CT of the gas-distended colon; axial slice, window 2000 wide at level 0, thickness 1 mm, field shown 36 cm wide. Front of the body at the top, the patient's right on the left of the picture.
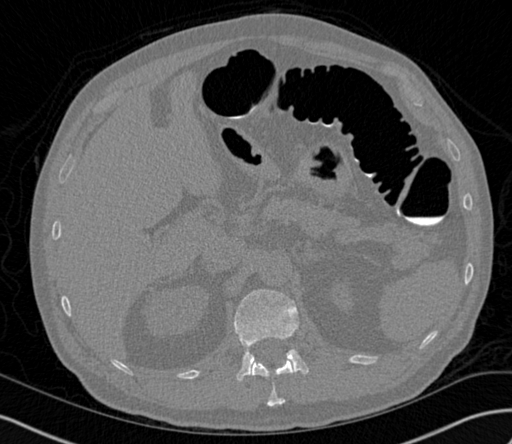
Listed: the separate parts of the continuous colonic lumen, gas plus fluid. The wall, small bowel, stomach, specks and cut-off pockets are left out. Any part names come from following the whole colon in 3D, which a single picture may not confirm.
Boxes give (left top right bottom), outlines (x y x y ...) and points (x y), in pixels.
The fluid lies against the back wall of the bowel, so the patient is supine.
The slice lies about 13 cm above the top of the iliac crests. The open lumen of the colon shows in 3 places.
| Part | Side | Place | Width | Content |
| --- | --- | --- | --- | --- |
| transverse colon | near the midline | (203 50 274 115) | 3.5 cm | gas-filled; some tagged residue lies along the wall |
| splenic flexure running into the transverse colon | on the patient's left | outline (334 65 360 71 376 82 400 113 399 121 409 126 407 134 415 138 404 150 416 148 409 160 419 156 421 159 402 180 393 204 385 199 391 189 381 192 382 181 374 182 377 172 361 168 352 145 354 135 342 132 343 122 337 116 330 126 325 126 321 117 315 121 308 117 300 120 294 116 292 104 286 109 278 104 280 83 286 82 289 70 300 69 303 77 306 69 312 74 316 67 324 66 328 72) | 3.8 cm | gas, with bright residue at its wall |
| splenic flexure | on the patient's left | (401 158 450 224) | 2.9 cm | about 10% fluid, tagged bright, near 1050 HU, up to 8 mm deep, fluid at (405 214 443 224) |